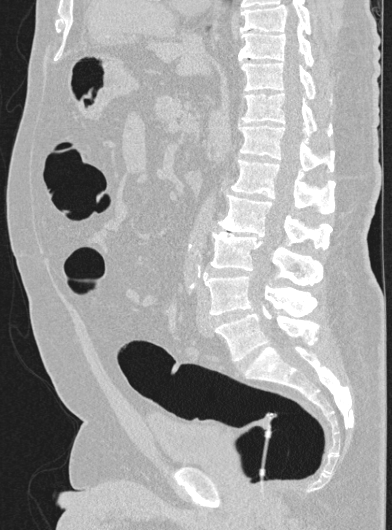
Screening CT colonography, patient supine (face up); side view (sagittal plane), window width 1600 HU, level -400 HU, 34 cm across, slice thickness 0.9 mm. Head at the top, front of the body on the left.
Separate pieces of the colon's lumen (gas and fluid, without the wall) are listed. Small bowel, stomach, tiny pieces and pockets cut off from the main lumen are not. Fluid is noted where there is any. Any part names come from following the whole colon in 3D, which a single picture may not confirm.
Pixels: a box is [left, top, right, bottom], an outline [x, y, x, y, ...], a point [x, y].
The plane lies in the midline. Colon lumen: 5 pieces.
Transverse colon at [44, 150, 109, 220]: 3.9 cm wide. Transverse colon at [55, 143, 70, 149]: 0.5 cm wide. Sigmoid colon at [64, 248, 104, 293]: 2.6 cm wide. Stretch from the rectum to the sigmoid colon at outline [133, 341, 153, 344, 170, 355, 175, 362, 171, 375, 181, 365, 198, 365, 296, 403, 319, 424, 323, 433, 317, 468, 299, 479, 264, 479, 273, 432, 271, 423, 278, 412, 267, 411, 263, 417, 241, 426, 212, 418, 181, 417, 129, 382, 118, 354]: 4.6 cm wide, gas, with bright residue at its wall. Rectum at outline [255, 426, 260, 427, 263, 430, 264, 439, 260, 466, 257, 474, 259, 479, 251, 481, 252, 478, 246, 474, 243, 468, 242, 455, 237, 448, 236, 442, 239, 437]: 2.1 cm wide, gas, with bright residue at its wall.